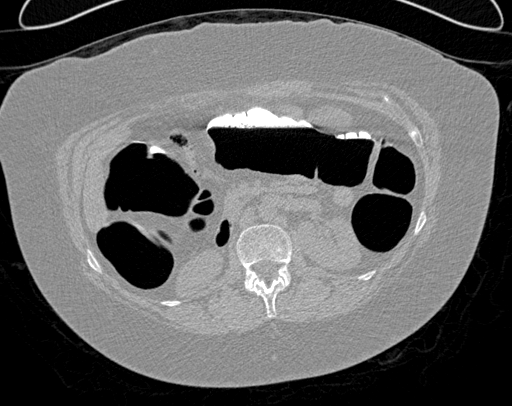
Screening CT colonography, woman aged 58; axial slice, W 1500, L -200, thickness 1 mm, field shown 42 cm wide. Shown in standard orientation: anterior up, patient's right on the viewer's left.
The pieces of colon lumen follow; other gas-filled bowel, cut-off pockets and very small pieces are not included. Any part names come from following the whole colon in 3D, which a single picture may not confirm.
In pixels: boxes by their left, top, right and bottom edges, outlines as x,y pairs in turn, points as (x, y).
Position: prone (lying on the front), as the fluid layers on the front side.
The slice lies about 10 cm above the iliac crests. Colon lumen: 7 pieces.
| Part | Side | Place | Width | Content |
| --- | --- | --- | --- | --- |
| loop of colon | on the patient's right | outline (117,222,129,224,157,247,170,253,172,266,162,283,149,288,134,285,103,254,97,242,97,234) | 3.7 cm | no fluid |
| loop of colon | on the patient's right | (l=104, t=144, r=198, b=215) | 4.4 cm | under 5% fluid, tagged (830 HU), up to 9 mm deep, fluid at (l=149, t=146, r=166, b=156) |
| loop of colon | on the patient's right | (l=190, t=219, r=203, b=229) | 0.8 cm | filled with gas |
| loop of colon | on the patient's right | (l=193, t=200, r=212, b=214) | 1.1 cm | no fluid |
| loop of colon | across the midline | outline (253,107,279,117,304,120,317,132,335,138,351,132,367,133,372,146,361,182,351,186,325,182,318,176,316,165,311,178,300,173,224,167,215,158,216,145,208,125,217,117) | 4.9 cm | 20% of it is fluid, contrast-tagged, about 880 HU, up to 20 mm deep, fluid at (l=208, t=107, r=312, b=130) and (l=336, t=132, r=371, b=140) |
| loop of colon | on the patient's left | (l=352, t=194, r=411, b=251) | 4.4 cm | gas-filled, no fluid |
| loop of colon | on the patient's left | (l=373, t=147, r=414, b=193) | 3.0 cm | gas-filled, no fluid |